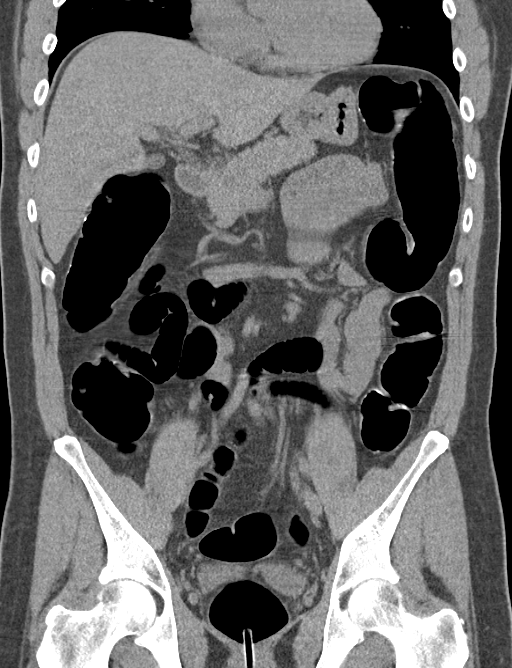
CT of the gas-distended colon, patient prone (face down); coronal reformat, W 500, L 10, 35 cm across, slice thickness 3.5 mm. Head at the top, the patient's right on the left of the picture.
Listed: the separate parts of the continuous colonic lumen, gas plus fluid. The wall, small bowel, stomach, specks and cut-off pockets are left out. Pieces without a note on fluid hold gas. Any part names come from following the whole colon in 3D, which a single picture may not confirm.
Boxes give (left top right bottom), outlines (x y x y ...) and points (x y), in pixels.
The open lumen of the colon shows in 12 places.
1. Transverse colon near the hepatic flexure, on the patient's right: outline (117 176 154 179 167 193 168 217 109 303 107 314 81 329 70 321 71 311 64 307 67 279 96 199 101 196 109 207 114 204 115 196 105 186); 4.4 cm wide.
2. Ascending colon near the cecum, on the patient's right: (73 364 152 439); 4.0 cm wide.
3. Sigmoid colon, on the patient's right: (187 513 206 534); 1.1 cm wide.
4. Sigmoid colon, on the patient's right: (190 482 216 507); 1.5 cm wide.
5. Sigmoid colon, near the midline: (200 514 274 559); 2.6 cm wide.
6. Rectum, near the midline: (211 582 286 642); 2.6 cm wide.
7. Sigmoid colon, near the midline: (216 449 230 466); 0.9 cm wide.
8. Sigmoid colon, on the patient's left: (292 523 304 538); 0.6 cm wide.
9. Left colic (splenic) flexure, on the patient's left: outline (373 78 384 78 400 87 410 82 414 85 416 96 414 104 390 107 381 112 389 118 389 123 384 129 372 128 360 106 361 88); 2.3 cm wide.
10. Descending colon near the sigmoid colon, on the patient's left: outline (436 339 440 340 438 357 430 373 424 376 427 381 417 401 406 407 390 402 385 405 388 412 408 413 402 438 391 448 367 446 362 435 367 413 362 409 365 399 376 392 397 401 383 385 382 370 386 362 400 345); 2.9 cm wide; a trace of fluid.
11. Left colic (splenic) flexure running into the transverse colon, on the patient's left: outline (422 83 439 96 448 119 457 206 448 246 429 277 419 287 397 291 374 275 367 252 373 229 387 221 395 223 403 235 406 257 414 253 417 244 405 219 395 164 396 140 406 132 407 120 424 101); 4.1 cm wide.
12. Descending colon, on the patient's left: (392 298 440 335); 2.2 cm wide.